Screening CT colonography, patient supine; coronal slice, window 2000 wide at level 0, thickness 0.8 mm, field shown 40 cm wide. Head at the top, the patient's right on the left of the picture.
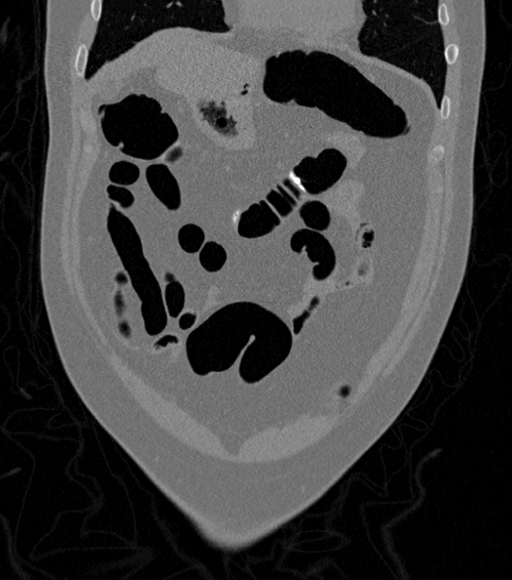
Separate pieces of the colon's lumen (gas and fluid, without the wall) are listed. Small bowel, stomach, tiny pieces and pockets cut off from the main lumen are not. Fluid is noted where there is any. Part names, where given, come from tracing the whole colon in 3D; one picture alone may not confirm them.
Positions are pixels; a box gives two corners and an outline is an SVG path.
6 separate pieces of colon lumen.
Hepatic flexure, on the patient's right, at x1=99 y1=94 x2=177 y2=159: 3.8 cm wide. Sigmoid colon, across the midline, at x1=186 y1=302 x2=291 y2=381: 3.8 cm wide. Transverse colon, near the midline, at x1=238 y1=201 x2=278 y2=237: 2.3 cm wide, gas, with bright residue at its wall. Transverse colon near the left colic (splenic) flexure, on the patient's left, at outline M296 50L306 55L315 51L331 54L354 68L400 108L405 120L402 131L392 136L371 135L317 106L300 105L293 97L286 101L269 97L264 91L267 60Z: 4.2 cm wide. Transverse colon, near the midline, at outline M278 187L281 188L294 202V204H289L291 208L285 214H281L267 198V196L272 191L283 197L284 196L281 192H279L280 190Z: 1.2 cm wide. Transverse colon, on the patient's left, at outline M327 149L338 151L345 159V166L339 177L330 186L318 193L297 189V197L293 191L290 192L286 188L288 185L284 182L288 180L291 185L293 184L288 175L296 174L294 168L306 157L316 159Z: 2.6 cm wide, fluid fills about 10%, contrast-tagged, about 820 HU, fluid at x1=288 y1=175 x2=305 y2=189.